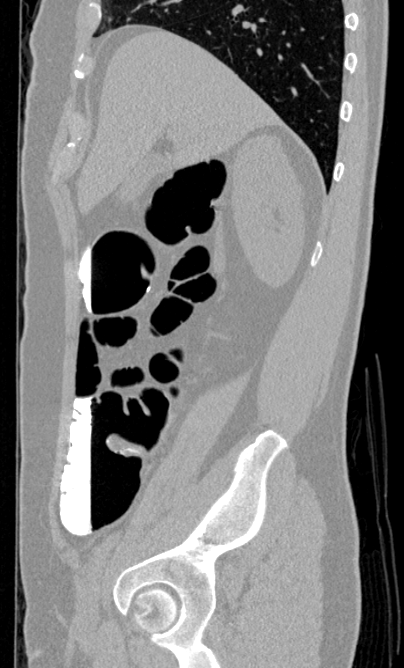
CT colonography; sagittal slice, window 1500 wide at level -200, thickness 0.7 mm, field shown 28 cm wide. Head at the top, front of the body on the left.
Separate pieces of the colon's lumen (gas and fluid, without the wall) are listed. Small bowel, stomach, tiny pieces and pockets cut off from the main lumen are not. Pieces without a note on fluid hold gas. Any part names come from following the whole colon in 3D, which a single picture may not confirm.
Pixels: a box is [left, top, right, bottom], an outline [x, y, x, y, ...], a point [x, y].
Patient prone (face down): fluid settles along the anterior wall.
The plane lies 7 cm right of the midline. Colon lumen: 3 pieces.
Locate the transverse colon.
[79, 232, 154, 313], 4.1 cm wide, 15% of it is fluid, tagged (1340 HU), up to 12 mm deep, fluid at [79, 241, 96, 312]; transverse colon running into the hepatic flexure, outline [212, 160, 221, 162, 225, 178, 218, 196, 209, 200, 208, 206, 213, 210, 210, 226, 197, 233, 186, 225, 184, 231, 187, 234, 182, 239, 174, 243, 160, 240, 146, 224, 146, 213, 151, 209, 155, 192, 176, 171, 202, 162, 209, 164], 3.5 cm wide.
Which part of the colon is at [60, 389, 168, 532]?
Cecum near the ascending colon, 5.0 cm wide, fluid fills about 35%, contrast-tagged, about 1160 HU, up to 23 mm deep, fluid at [60, 398, 93, 532].